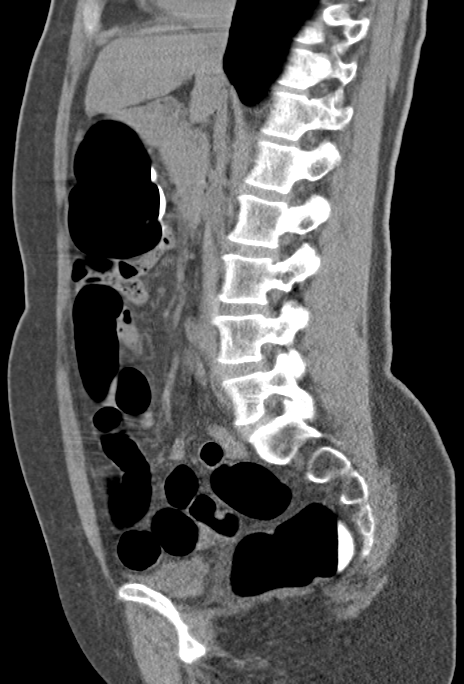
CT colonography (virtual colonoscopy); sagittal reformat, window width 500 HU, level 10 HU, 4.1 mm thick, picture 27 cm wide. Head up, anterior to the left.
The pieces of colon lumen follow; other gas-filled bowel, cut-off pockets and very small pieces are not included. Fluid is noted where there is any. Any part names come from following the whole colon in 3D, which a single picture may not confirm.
Positions are pixels; a box gives two corners and an outline is an SVG path.
The fluid lies against the posterior wall of the bowel, so the patient is supine (lying on the back).
The plane lies 2 cm right of the midline. The open lumen of the colon shows in 3 places.
Transverse colon at x1=69 y1=123 x2=164 y2=257: 4.1 cm wide, a little fluid, tagged (760 HU), up to 5 mm deep, fluid at x1=150 y1=168 x2=155 y2=181 and x1=157 y1=187 x2=164 y2=220. Sigmoid colon near the rectum at x1=213 y1=463 x2=288 y2=518: 2.8 cm wide. Rectum at outline M314 505L325 509L333 526L339 523L349 535L352 553L347 563L331 574L314 572L301 585L239 592L234 572L241 543L251 535L275 537L279 527Z: 3.5 cm wide, 10% of it is fluid, tagged (740 HU), up to 11 mm deep, fluid at x1=334 y1=523 x2=352 y2=571.